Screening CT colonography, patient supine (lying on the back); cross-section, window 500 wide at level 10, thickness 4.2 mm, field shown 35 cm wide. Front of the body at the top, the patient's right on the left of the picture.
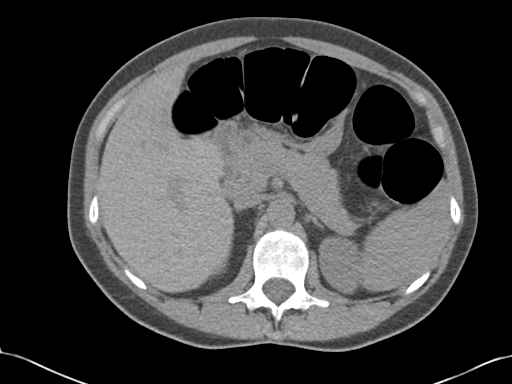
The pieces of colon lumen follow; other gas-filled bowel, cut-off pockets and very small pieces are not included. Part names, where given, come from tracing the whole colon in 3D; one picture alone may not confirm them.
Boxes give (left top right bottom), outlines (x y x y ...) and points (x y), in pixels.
Level: about 11 cm above the iliac crests. The open lumen of the colon shows in 7 places.
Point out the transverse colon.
Transverse colon running into the right colic (hepatic) flexure, on the patient's right, outline (186 94 192 96 213 118 214 121 212 124 194 130 188 130 181 127 175 117 175 111 178 103), 2.0 cm wide, gas-filled, no fluid; on the patient's right, (190 60 241 116), 2.7 cm wide, filled with gas; on the patient's right, (227 59 241 85), 0.7 cm wide, gas only; near the midline, (245 49 354 135), 3.5 cm wide, no fluid; on the patient's left, (354 87 413 142), 3.5 cm wide, filled with gas.
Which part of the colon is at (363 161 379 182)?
Descending colon near the splenic flexure, 1.1 cm wide, gas-filled, no fluid.
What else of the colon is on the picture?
Descending colon, on the patient's left, (384 140 441 201), 3.7 cm wide, no fluid.
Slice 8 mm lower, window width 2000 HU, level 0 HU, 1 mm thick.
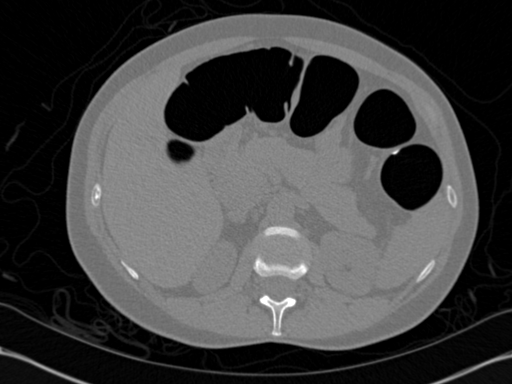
5 separate pieces of colon lumen.
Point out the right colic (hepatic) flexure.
Transverse colon running into the right colic (hepatic) flexure, on the patient's right, outline (275 47 290 53 290 67 295 57 302 61 289 108 285 100 280 120 262 120 246 104 242 116 202 140 184 137 168 126 167 103 182 83 189 84 188 73 221 56), 4.2 cm wide, filled with gas; on the patient's right, (168 141 192 159), 1.2 cm wide, gas only.
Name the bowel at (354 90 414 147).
Transverse colon near the splenic flexure, 3.6 cm wide, no fluid.
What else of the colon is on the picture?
Transverse colon, on the patient's left, outline (316 56 331 57 347 64 357 75 357 86 347 105 321 130 301 136 292 130 290 121 300 100 306 70), 3.6 cm wide, no fluid.
Descending colon, on the patient's left, (381 145 441 209), 3.7 cm wide, filled with gas.
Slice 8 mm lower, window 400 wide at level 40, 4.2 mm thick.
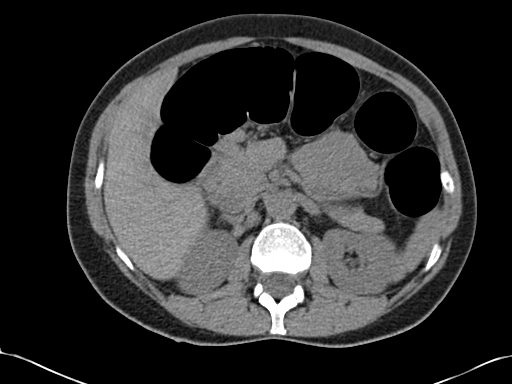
The open lumen of the colon shows in 5 places.
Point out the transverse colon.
Transverse colon running into the right colic (hepatic) flexure, on the patient's right, (162 48 292 144), 4.7 cm wide, gas only; on the patient's left, (292 53 357 134), 4.0 cm wide, gas only; on the patient's left, (356 93 414 151), 3.7 cm wide, gas only.
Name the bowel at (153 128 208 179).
Right colic (hepatic) flexure, 3.0 cm wide, filled with gas.
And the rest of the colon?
Descending colon, on the patient's left, (388 149 439 214), 3.2 cm wide, gas-filled, no fluid.